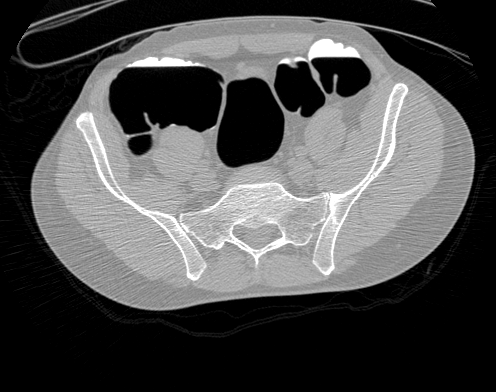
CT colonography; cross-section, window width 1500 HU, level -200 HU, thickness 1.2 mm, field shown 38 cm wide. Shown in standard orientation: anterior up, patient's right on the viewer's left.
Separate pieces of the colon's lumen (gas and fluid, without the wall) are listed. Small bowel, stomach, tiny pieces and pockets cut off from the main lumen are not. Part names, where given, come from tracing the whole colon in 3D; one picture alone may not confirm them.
Boxes give (left top right bottom), outlines (x y x y ...) and points (x y), in pixels.
The fluid lies against the anterior wall of the bowel, so the patient is prone (face down).
Level: about 5 cm below the top of the iliac crests. Colon lumen: 4 pieces.
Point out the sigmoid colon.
Sigmoid colon near the rectum, near the midline, (217 78 283 166), 4.7 cm wide, gas-filled, no fluid; on the patient's left, outline (322 39 354 48 369 71 369 80 353 94 344 96 337 92 339 77 334 72 331 91 327 92 310 58 307 62 309 72 324 101 310 115 304 116 301 105 296 110 289 110 281 101 274 85 277 69 283 59 306 57 312 45), 2.9 cm wide, 20% of it is fluid, contrast-tagged, about 740 HU, fluid at outline (322 39 328 39 334 43 342 44 345 47 354 48 361 56 361 59 356 57 318 57 313 59 310 58 307 63 305 61 296 61 292 67 283 63 279 64 279 62 283 59 306 57 311 52 312 45).
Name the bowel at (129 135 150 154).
Ascending colon, 1.3 cm wide, filled with gas.
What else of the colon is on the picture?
Cecum, on the patient's right, (110 58 222 133), 4.8 cm wide, 10% of it is fluid, contrast-tagged, about 1100 HU, up to 8 mm deep, fluid at (125 58 198 68).